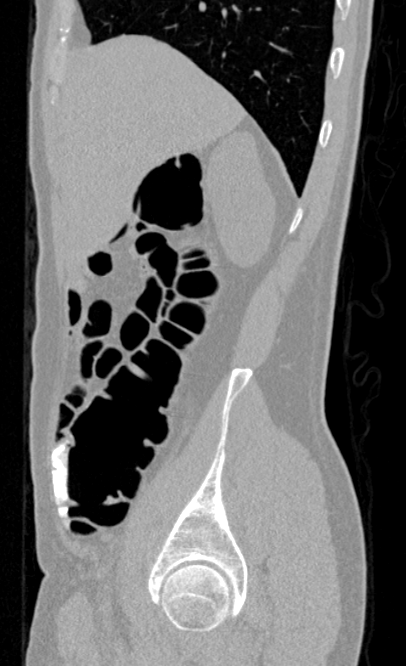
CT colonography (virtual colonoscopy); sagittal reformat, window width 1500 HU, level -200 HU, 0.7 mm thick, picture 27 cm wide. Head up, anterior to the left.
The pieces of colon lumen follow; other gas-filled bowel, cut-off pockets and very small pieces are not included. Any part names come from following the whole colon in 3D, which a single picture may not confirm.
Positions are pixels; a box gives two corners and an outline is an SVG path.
The fluid lies against the front wall of the bowel, so the patient is prone (lying on the front).
The plane lies 8 cm right of the midline. Colon lumen: 6 pieces.
Stretch from the ascending colon to the cecum at outline M152 339L167 345L180 361L167 404L157 408L165 417L167 432L159 443L147 437L142 440L144 447L152 448L153 455L143 468L137 464L134 468L139 480L133 496L117 489V496L108 494L101 502L103 506L127 503L123 518L106 525L80 514L69 516L71 521L94 529L80 533L66 526L58 512L60 502L54 496L52 453L66 440L75 438L71 428L95 397L112 399L105 390L122 366L138 378H151L132 361V356L138 351L148 355L146 346Z: 4.6 cm wide, 10% of it is fluid, tagged bright, near 820 HU, up to 16 mm deep, fluid at x1=51 y1=439 x2=75 y2=526. Right colic (hepatic) flexure at x1=134 y1=154 x2=202 y2=229: 3.9 cm wide, filled with gas. Ascending colon at outline M164 322L170 323L172 326L189 335L191 338L190 341L184 343L182 345V348L176 347L167 339L164 338L161 333L160 326Z: 1.1 cm wide, gas-filled, no fluid. Ascending colon at x1=170 y1=303 x2=204 y2=333: 1.6 cm wide, no fluid. Ascending colon at x1=177 y1=271 x2=216 y2=297: 1.7 cm wide, filled with gas. Ascending colon at x1=185 y1=258 x2=208 y2=268: 0.5 cm wide, gas only.